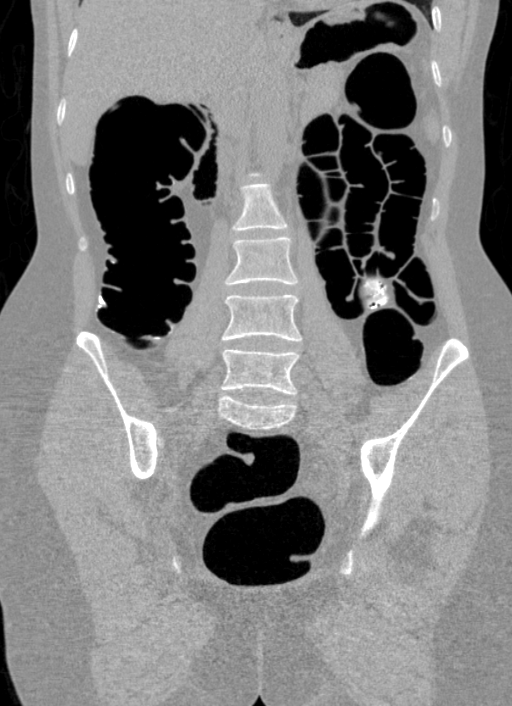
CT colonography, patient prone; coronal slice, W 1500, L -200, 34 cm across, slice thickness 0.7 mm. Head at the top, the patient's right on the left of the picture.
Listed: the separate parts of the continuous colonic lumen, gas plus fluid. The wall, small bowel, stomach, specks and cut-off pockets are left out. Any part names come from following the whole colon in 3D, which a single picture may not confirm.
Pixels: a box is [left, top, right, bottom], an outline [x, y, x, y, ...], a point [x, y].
5 separate pieces of colon lumen.
1. Stretch from the right colic (hepatic) flexure to the cecum-ascending junction, on the patient's right: [90, 96, 204, 347]; 5.3 cm wide; gas-filled; some tagged residue lies along the wall.
2. Sigmoid colon, near the midline: outline [232, 433, 251, 439, 292, 439, 298, 451, 294, 481, 282, 493, 227, 501, 213, 511, 200, 510, 191, 498, 191, 487, 202, 469, 225, 455, 239, 458, 247, 466, 255, 461, 253, 451, 242, 453, 228, 445]; 2.9 cm wide; gas only.
3. Rectum, across the midline: [203, 497, 323, 584]; 4.9 cm wide; no fluid.
4. Descending colon running into the splenic flexure, on the patient's left: [346, 52, 415, 128]; 3.8 cm wide; gas only.
5. Sigmoid-descending junction, on the patient's left: [364, 310, 422, 384]; 3.4 cm wide; gas-filled, no fluid.